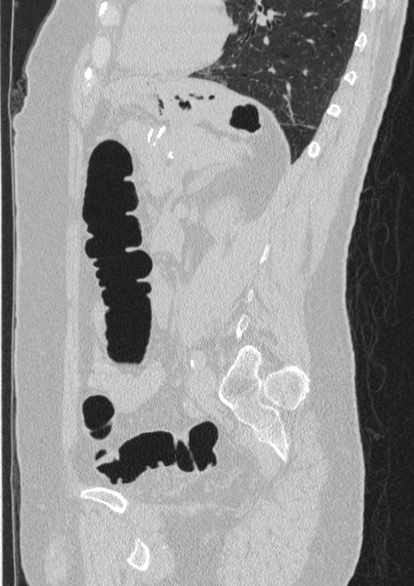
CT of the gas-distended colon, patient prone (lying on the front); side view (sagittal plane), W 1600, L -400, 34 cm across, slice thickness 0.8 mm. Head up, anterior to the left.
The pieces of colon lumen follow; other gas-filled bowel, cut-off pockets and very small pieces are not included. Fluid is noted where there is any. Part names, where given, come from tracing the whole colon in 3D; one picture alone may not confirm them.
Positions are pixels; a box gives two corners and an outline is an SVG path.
The plane lies 4 cm left of the midline. Colon lumen: 3 pieces.
1. Transverse colon: outline M107 140L116 141L128 152L132 169L122 179L133 184L137 200L134 209L124 214L136 218L140 243L127 246L124 251H141L151 260L149 272L135 279L150 287L145 294L149 300V333L139 362H120L109 355L106 313L110 307L102 296L106 287L99 284L96 275L100 268L94 263L98 258L89 256L85 249L87 241L94 237L83 216L89 162L94 149Z; 3.8 cm wide.
2. Sigmoid colon: outline M94 396L105 397L110 403L129 402L135 404L132 409H114L111 416L102 425L103 428L109 426V431L105 436L100 438L94 437L91 434L94 430L87 426L83 411L85 401Z; 2.3 cm wide; about 15% fluid, untagged (50 HU), up to 21 mm deep, fluid at x1=111 y1=402 x2=135 y2=409.
3. Sigmoid colon: outline M205 422L213 424L217 437L211 448L215 463L210 461L203 469H199L193 458L191 470L182 469L176 459L167 465L158 460L155 467L148 464L133 480L123 483L121 477L112 483L98 469L114 460L119 461V449L127 441L154 432L170 434L174 449L181 442L192 459L190 431Z; 2.5 cm wide.